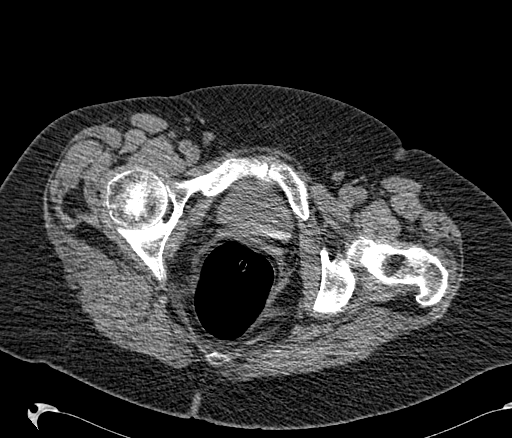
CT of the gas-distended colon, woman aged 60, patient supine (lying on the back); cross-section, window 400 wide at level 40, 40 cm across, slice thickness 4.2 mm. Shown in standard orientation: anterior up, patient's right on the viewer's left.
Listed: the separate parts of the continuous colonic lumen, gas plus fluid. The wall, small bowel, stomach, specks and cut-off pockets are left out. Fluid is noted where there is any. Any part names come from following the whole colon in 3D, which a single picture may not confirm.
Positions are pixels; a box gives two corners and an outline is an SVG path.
Level: about 15 cm below the iliac crests. Colon lumen: one piece.
1. Rectum, near the midline: x1=196 y1=245 x2=272 y2=337; 5.2 cm wide.
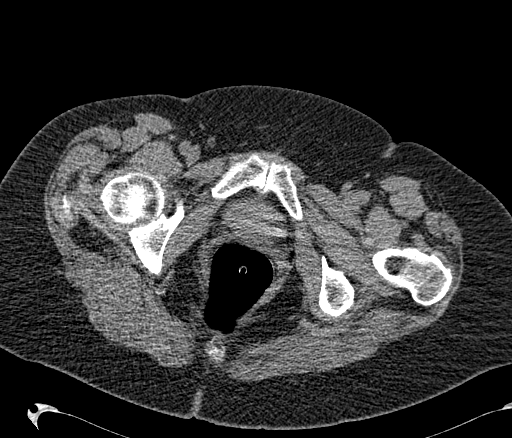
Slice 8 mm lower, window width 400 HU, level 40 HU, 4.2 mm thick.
Colon lumen: one piece.
1. Rectum, near the midline: outline M229 246L246 249L266 259L271 268V278L253 302L220 326V321L211 322L208 317L214 303L212 277L217 252Z; 4.1 cm wide.
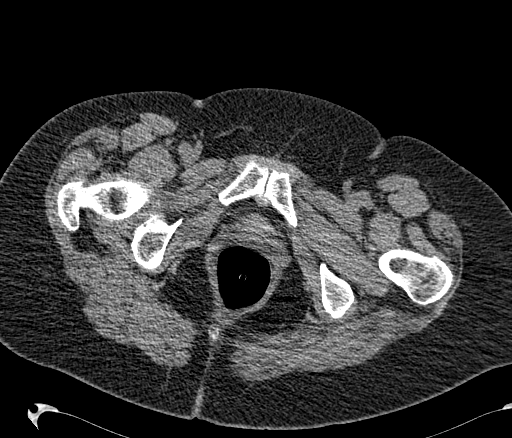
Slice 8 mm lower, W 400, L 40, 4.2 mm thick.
Colon lumen: one piece.
1. Rectum, near the midline: x1=219 y1=250 x2=268 y2=306; 3.7 cm wide.